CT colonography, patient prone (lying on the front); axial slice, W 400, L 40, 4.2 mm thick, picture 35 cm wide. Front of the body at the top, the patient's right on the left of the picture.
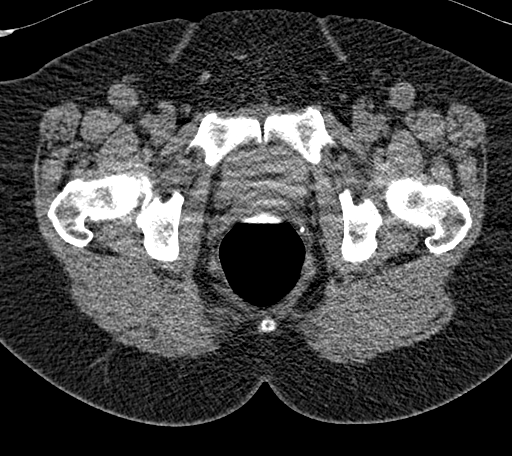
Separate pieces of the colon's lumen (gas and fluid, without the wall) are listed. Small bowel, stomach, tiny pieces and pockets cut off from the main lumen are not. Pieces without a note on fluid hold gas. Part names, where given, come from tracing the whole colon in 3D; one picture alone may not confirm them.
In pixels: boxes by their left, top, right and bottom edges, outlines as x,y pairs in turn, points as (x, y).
Level: about 16 cm below the iliac crests. One piece of colon lumen.
1. Rectum, near the midline: (l=220, t=226, r=303, b=303); 5.0 cm wide.